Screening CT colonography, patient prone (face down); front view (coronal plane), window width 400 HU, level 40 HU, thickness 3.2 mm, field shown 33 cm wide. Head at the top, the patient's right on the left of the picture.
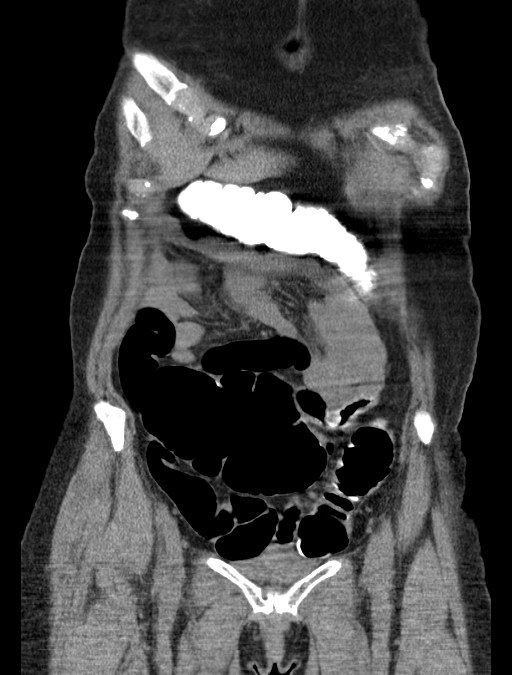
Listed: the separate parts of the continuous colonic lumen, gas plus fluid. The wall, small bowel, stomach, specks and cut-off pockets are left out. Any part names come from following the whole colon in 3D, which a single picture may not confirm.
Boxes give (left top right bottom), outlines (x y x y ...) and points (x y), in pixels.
Colon lumen: 4 pieces.
1. Colonic loop, across the midline: (141 369 324 493); 4.9 cm wide; filled with gas.
2. Colonic loop, across the midline: outline (195 183 249 188 262 194 279 193 294 212 300 209 325 213 360 249 359 269 354 272 337 259 309 249 300 252 265 242 246 243 222 232 182 206 180 197); 3.2 cm wide; filled with fluid, tagged bright, near 1820 HU.
3. Colonic loop, on the patient's left: (300 514 346 554); 2.1 cm wide; gas-filled; some tagged residue lies along the wall.
4. Colonic loop, on the patient's left: outline (361 428 372 428 383 433 390 443 391 456 383 466 387 470 384 475 364 492 357 492 346 486 338 473 342 470 351 471 346 465 345 453 358 447 353 437); 2.3 cm wide; no fluid.